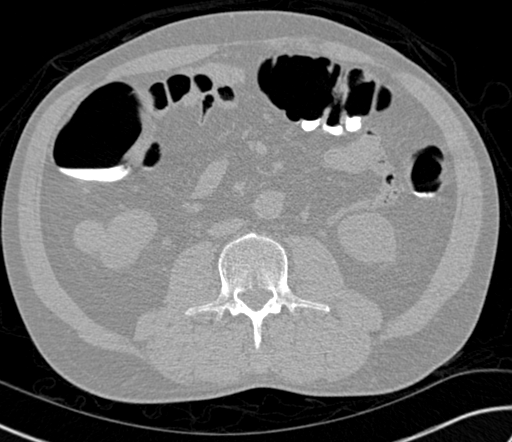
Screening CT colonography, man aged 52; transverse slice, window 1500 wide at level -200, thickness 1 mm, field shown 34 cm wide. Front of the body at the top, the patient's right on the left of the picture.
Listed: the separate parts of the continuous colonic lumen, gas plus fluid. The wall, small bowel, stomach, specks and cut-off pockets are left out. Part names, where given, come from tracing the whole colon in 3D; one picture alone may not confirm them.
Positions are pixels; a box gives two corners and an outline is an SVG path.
Position: supine, as the fluid layers on the back side.
Level: about 5 cm above the iliac crests. 6 separate pieces of colon lumen.
Ascending colon near the cecum, on the patient's right, at x1=54 y1=82 x2=140 y2=180: 4.3 cm wide, 10% of it is fluid, contrast-tagged, about 920 HU, up to 11 mm deep, fluid at x1=59 y1=164 x2=125 y2=180. Cecum, on the patient's right, at x1=144 y1=144 x2=158 y2=165: 0.8 cm wide, no fluid. Transverse colon, on the patient's left, at x1=258 y1=55 x2=340 y2=134: 3.9 cm wide, 10% of it is fluid, tagged bright, near 1160 HU, up to 10 mm deep, fluid at x1=299 y1=116 x2=321 y2=130 and x1=325 y1=122 x2=340 y2=134. Transverse colon, on the patient's left, at outline M355 69L360 70L359 76L355 81L356 85L372 81L374 85L367 113L359 114L361 118L359 128L354 131H348L347 117L349 114L344 106L351 91L349 85L350 72Z: 1.6 cm wide, about 20% fluid, tagged (980 HU), up to 12 mm deep, fluid at x1=347 y1=114 x2=361 y2=131. Transverse colon, on the patient's left, at x1=377 y1=88 x2=390 y2=109: 0.8 cm wide, gas-filled, no fluid. Descending colon, on the patient's left, at x1=412 y1=147 x2=441 y2=191: 1.7 cm wide, gas, with bright residue at its wall.